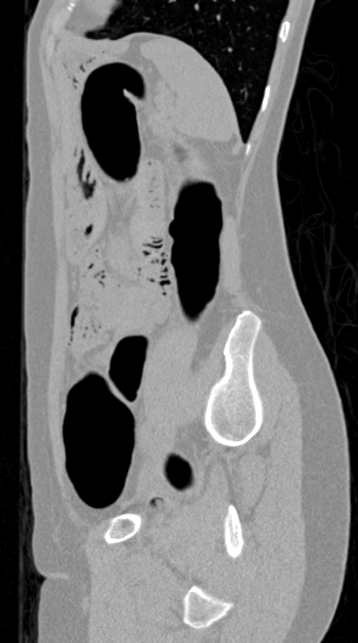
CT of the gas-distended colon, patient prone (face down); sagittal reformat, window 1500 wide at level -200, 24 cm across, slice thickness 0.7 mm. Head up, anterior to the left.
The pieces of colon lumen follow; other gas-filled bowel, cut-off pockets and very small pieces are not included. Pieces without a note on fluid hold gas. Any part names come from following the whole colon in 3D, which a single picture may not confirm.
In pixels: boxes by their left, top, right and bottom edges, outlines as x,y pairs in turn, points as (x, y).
The plane lies 8 cm left of the midline. 5 separate pieces of colon lumen.
Transverse colon at (l=63, t=374, r=133, b=507): 4.6 cm wide. Left colic (splenic) flexure running into the transverse colon at (l=82, t=63, r=143, b=179): 3.5 cm wide. Junction of the sigmoid and descending colon at (l=110, t=337, r=146, b=400): 2.1 cm wide. Sigmoid colon at (l=166, t=456, r=190, b=488): 1.6 cm wide. Descending colon at (l=169, t=182, r=221, b=317): 3.1 cm wide.